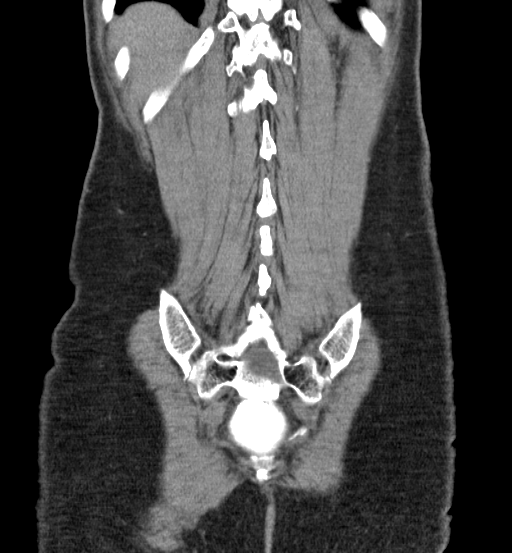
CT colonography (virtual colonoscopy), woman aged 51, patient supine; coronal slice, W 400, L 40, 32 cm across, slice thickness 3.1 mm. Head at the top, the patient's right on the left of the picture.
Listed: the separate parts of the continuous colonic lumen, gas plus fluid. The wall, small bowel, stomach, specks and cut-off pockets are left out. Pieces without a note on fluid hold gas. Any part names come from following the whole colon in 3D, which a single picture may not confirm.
Positions are pixels; a box gives two corners and an outline is an SVG path.
One piece of colon lumen.
| Part | Side | Place | Width | Content |
| --- | --- | --- | --- | --- |
| rectum near the sigmoid colon | near the midline | x1=229 y1=399 x2=287 y2=453 | 3.0 cm | filled with fluid, contrast-tagged, about 520 HU |